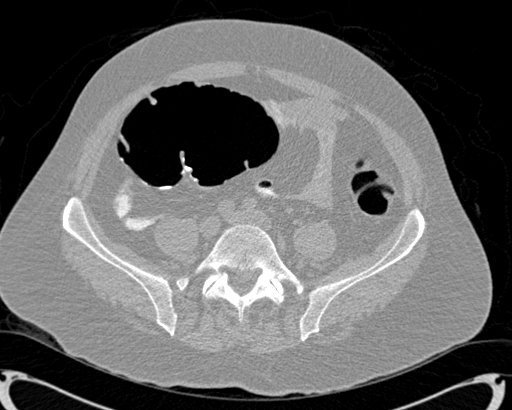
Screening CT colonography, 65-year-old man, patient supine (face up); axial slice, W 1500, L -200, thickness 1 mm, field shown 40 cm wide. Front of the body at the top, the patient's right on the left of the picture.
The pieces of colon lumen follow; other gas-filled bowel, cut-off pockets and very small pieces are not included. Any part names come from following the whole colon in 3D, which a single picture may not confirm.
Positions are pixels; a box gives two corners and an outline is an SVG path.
Level: about 3 cm below the top of the iliac crests. Colon lumen: 3 pieces.
1. Cecum near the ascending colon, on the patient's right: x1=118 y1=82 x2=278 y2=189; 6.2 cm wide; a little fluid, tagged bright, near 790 HU, up to 4 mm deep, fluid at x1=184 y1=164 x2=191 y2=170 and x1=159 y1=185 x2=172 y2=189.
2. Junction of the sigmoid and descending colon, on the patient's left: outline M370 171H373L376 177L371 181L369 180L367 182H364L360 187L354 190L352 185L354 177L360 173Z; 0.9 cm wide; gas-filled, no fluid.
3. Junction of the sigmoid and descending colon, on the patient's left: x1=358 y1=186 x2=386 y2=213; 1.7 cm wide; gas-filled, no fluid.
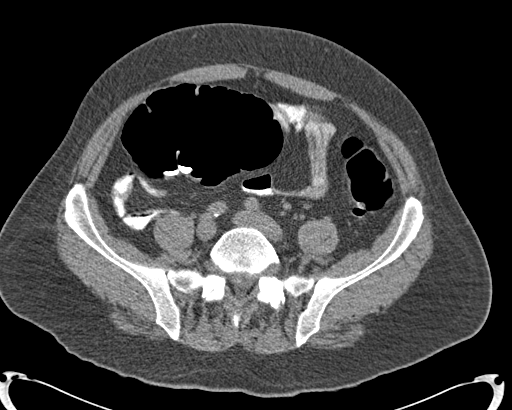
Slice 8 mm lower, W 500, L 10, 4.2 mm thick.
The open lumen of the colon shows in 3 places.
1. Cecum near the ascending colon, on the patient's right: x1=122 y1=85 x2=281 y2=184; 6.4 cm wide; under 5% fluid, contrast-tagged, about 1290 HU, fluid at x1=163 y1=163 x2=191 y2=175.
2. Junction of the sigmoid and descending colon, on the patient's left: x1=344 y1=139 x2=360 y2=155; 0.9 cm wide; filled with gas.
3. Junction of the sigmoid and descending colon, on the patient's left: outline M366 150L383 168V176L380 181L383 184L389 181L390 185V193L382 203L379 206L370 208L364 200H358L354 196L352 190L353 178L348 171V163Z; 2.4 cm wide; filled with gas.
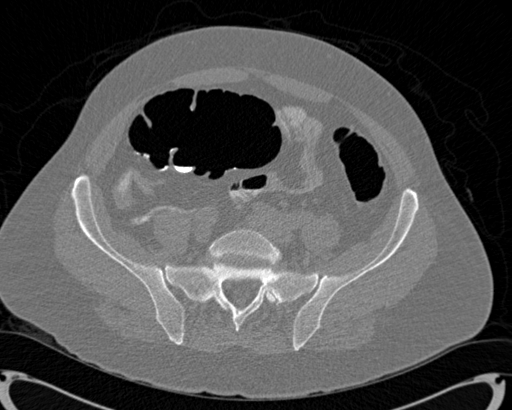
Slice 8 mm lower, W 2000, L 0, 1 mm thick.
2 separate pieces of colon lumen.
1. Cecum near the ascending colon, on the patient's right: x1=129 y1=89 x2=280 y2=178; 5.7 cm wide; under 5% fluid, contrast-tagged, about 1170 HU, up to 6 mm deep, fluid at x1=160 y1=164 x2=193 y2=171.
2. Junction of the sigmoid and descending colon, on the patient's left: outline M340 128L348 130L343 140L355 133L372 147L376 153L377 166L381 167L384 173L378 193L367 200L357 199L345 164L340 157L342 142L334 139L335 131Z; 2.6 cm wide; gas-filled, no fluid.